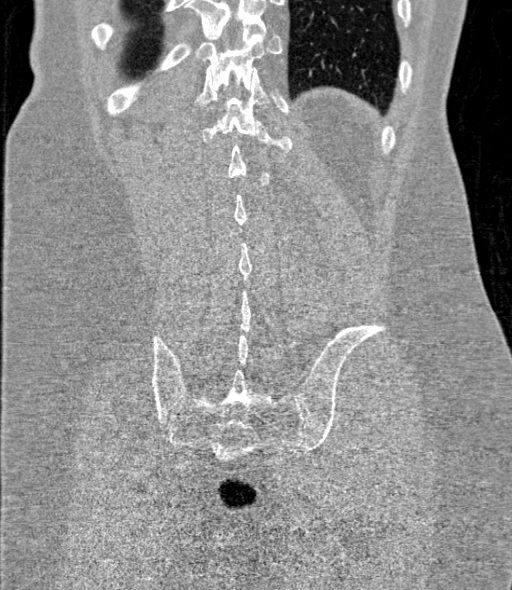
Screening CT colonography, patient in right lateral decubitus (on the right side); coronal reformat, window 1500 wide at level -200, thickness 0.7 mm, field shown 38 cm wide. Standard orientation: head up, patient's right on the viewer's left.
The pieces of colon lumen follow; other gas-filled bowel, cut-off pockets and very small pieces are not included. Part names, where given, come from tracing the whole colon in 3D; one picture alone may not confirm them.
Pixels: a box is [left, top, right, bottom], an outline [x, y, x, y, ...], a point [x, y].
One piece of colon lumen.
Rectum, near the midline, at [218, 479, 255, 507]: 1.8 cm wide, filled with gas.